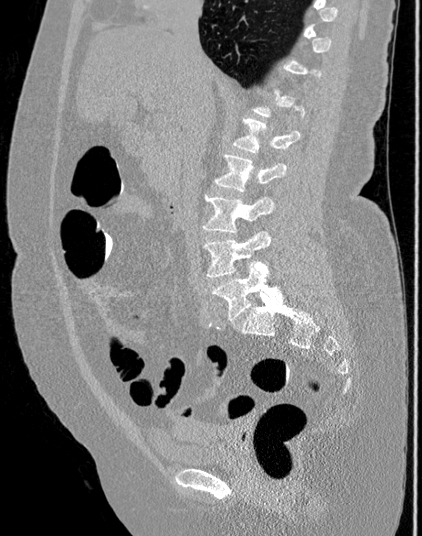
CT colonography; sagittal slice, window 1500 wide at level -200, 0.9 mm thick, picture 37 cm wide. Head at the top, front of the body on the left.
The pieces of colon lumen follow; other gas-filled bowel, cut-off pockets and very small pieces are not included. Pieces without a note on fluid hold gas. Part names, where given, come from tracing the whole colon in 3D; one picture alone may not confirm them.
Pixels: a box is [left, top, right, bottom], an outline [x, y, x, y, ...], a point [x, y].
Patient supine (face up): fluid settles along the posterior wall.
The plane lies 2 cm right of the midline. 5 separate pieces of colon lumen.
Transverse colon at [61, 210, 111, 278]: 3.5 cm wide, fluid fills about 5%, tagged (1470 HU), up to 8 mm deep, fluid at [103, 234, 111, 256]. Transverse colon at [71, 147, 120, 206]: 3.9 cm wide, gas, with bright residue at its wall. Sigmoid colon at [229, 396, 253, 418]: 1.5 cm wide. Sigmoid colon at [251, 359, 284, 391]: 2.5 cm wide, gas, with bright residue at its wall. Rectum at outline [283, 404, 301, 410, 305, 423, 298, 433, 282, 442, 289, 454, 290, 469, 284, 476, 274, 477, 260, 464, 257, 457, 259, 455, 255, 450, 257, 447, 253, 441, 257, 424, 264, 414, 272, 407]: 3.1 cm wide, gas, with bright residue at its wall.